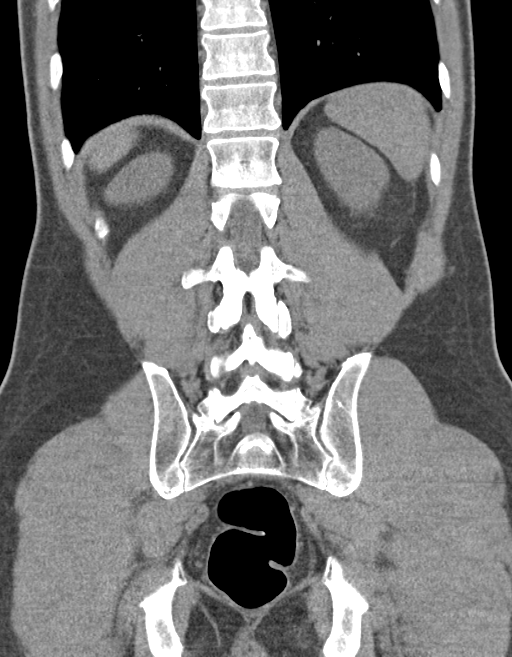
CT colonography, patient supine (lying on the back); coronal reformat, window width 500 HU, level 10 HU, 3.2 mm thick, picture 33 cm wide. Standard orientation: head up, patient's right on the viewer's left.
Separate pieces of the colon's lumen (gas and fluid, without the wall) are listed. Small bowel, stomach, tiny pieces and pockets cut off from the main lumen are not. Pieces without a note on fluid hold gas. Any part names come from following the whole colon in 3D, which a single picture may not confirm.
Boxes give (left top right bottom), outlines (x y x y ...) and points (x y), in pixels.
Colon lumen: one piece.
| Part | Side | Place | Width |
| --- | --- | --- | --- |
| rectum near the sigmoid colon | near the midline | (209 488 294 606) | 3.6 cm |